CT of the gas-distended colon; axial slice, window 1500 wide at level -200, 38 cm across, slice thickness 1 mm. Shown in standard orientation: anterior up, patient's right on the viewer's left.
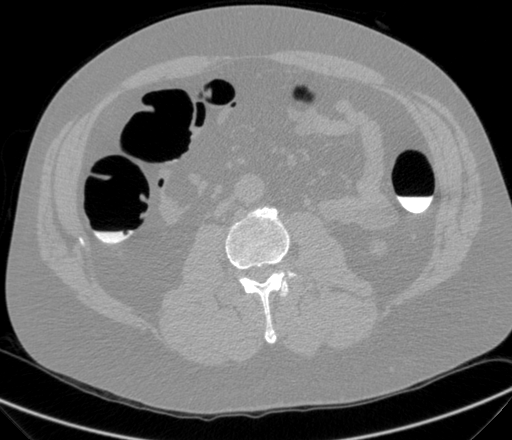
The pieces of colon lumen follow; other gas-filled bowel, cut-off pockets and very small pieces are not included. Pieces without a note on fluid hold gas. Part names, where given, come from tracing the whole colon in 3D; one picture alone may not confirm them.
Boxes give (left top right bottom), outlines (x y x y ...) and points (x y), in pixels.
Position: supine (face up), as the fluid layers on the posterior side.
Height: about 6 cm above the top of the iliac crests. Colon lumen: 3 pieces.
Ascending colon, on the patient's right, at (85 156 148 243): 3.9 cm wide, about 10% fluid, contrast-tagged, about 430 HU, up to 12 mm deep, fluid at (94 228 133 243). Transverse colon, on the patient's right, at (121 90 192 161): 3.7 cm wide. Descending colon, on the patient's left, at (393 151 433 212): 3.0 cm wide, about 25% fluid, contrast-tagged, about 930 HU, up to 14 mm deep, fluid at (397 194 432 212).